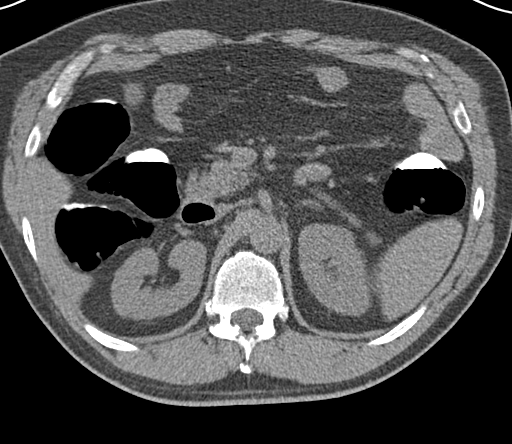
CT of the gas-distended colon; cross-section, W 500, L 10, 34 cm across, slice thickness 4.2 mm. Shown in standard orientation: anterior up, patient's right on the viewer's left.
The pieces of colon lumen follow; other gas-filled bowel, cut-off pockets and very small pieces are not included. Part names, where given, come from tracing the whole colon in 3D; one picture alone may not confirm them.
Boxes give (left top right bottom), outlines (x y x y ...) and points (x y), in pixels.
The fluid lies against the front wall of the bowel, so the patient is prone (lying on the front).
Height: about 15 cm above the top of the iliac crests. Colon lumen: 4 pieces.
1. Transverse colon, on the patient's right: (47 104 128 173); 3.8 cm wide; gas-filled; some tagged residue lies along the wall.
2. Ascending colon near the right colic (hepatic) flexure, on the patient's right: outline (72 204 92 205 113 215 122 214 139 236 118 243 105 256 96 249 93 255 98 262 91 268 83 268 77 259 70 258 57 233 60 213 64 211 67 221 71 210 65 207); 3.0 cm wide; fluid fills about 5%, tagged bright, near 330 HU, up to 5 mm deep, fluid at (65 204 90 211).
3. Transverse colon running into the right colic (hepatic) flexure, on the patient's right: outline (149 149 162 152 173 171 178 199 174 208 160 212 148 211 122 192 116 193 115 188 109 192 110 178 102 191 90 185 94 178 115 162 120 161 121 167 125 167 130 154); 3.5 cm wide; 15% of it is fluid, contrast-tagged, about 690 HU, up to 11 mm deep, fluid at (125 149 167 165).
4. Descending colon, on the patient's left: (387 153 463 212); 2.7 cm wide; 20% of it is fluid, tagged (970 HU), up to 13 mm deep, fluid at (397 153 445 171).